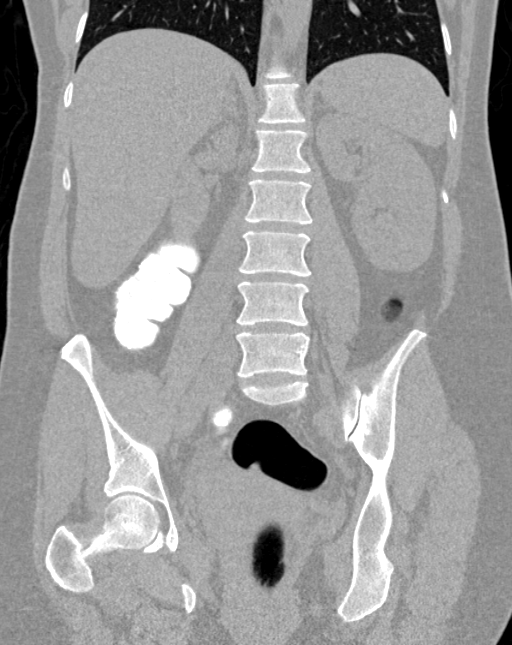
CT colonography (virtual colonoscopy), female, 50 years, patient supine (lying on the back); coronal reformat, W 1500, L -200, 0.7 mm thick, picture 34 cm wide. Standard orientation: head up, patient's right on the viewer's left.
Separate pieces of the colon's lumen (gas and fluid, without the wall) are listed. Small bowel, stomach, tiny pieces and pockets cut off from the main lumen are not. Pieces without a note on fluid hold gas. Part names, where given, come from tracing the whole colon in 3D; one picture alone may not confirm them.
In pixels: boxes by their left, top, right and bottom edges, outlines as x,y pairs in turn, points as (x, y).
Colon lumen: 4 pieces.
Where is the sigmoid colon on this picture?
Near the midline, (l=213, t=410, r=231, b=425), 1.0 cm wide, filled with fluid, contrast-tagged, about 980 HU; sigmoid colon near the rectum, near the midline, outline (257,420,278,424,301,448,322,462,325,475,316,487,298,488,270,476,262,470,258,460,246,467,237,463,233,458,236,437,245,425), 2.9 cm wide.
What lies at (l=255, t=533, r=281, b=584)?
Rectum, 1.4 cm wide.
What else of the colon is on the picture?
Ascending colon, on the patient's right, outline (177,240,187,241,198,256,194,273,182,271,190,281,188,294,182,303,171,306,171,314,164,321,155,322,159,332,152,344,127,349,114,335,116,292,128,277,138,272,149,253), 3.5 cm wide, fluid-filled, almost no gas, tagged bright, near 1060 HU.